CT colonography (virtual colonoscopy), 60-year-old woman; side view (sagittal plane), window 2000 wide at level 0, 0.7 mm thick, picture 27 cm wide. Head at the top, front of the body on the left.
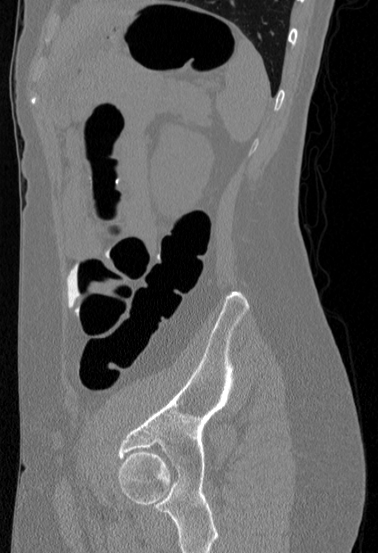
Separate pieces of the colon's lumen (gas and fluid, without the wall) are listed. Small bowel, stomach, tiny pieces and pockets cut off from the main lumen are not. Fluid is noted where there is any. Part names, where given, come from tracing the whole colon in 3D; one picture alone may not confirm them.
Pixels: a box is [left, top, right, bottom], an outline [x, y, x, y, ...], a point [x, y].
Patient prone: fluid settles along the anterior wall.
The plane lies 6 cm left of the midline. 7 separate pieces of colon lumen.
Transverse colon at outline [90, 259, 96, 259, 107, 270, 118, 275, 119, 278, 104, 277, 101, 280, 92, 279, 88, 282, 84, 291, 80, 291, 78, 295, 69, 295, 67, 279, 71, 271, 76, 265, 79, 266, 81, 263, 89, 261]: 1.5 cm wide, 30% of it is fluid, tagged bright, near 800 HU, up to 10 mm deep, fluid at [67, 265, 80, 295]. Transverse colon at outline [91, 295, 115, 298, 124, 304, 123, 312, 112, 326, 93, 335, 88, 334, 84, 330, 80, 316, 76, 315, 75, 309, 68, 305, 69, 300, 83, 302]: 2.6 cm wide, fluid fills about 10%, tagged bright, near 580 HU, up to 11 mm deep, fluid at [68, 300, 82, 315]. Descending colon near the sigmoid colon at outline [196, 211, 208, 217, 209, 235, 205, 252, 195, 256, 202, 268, 194, 285, 183, 293, 172, 289, 181, 297, 179, 303, 168, 318, 159, 317, 157, 328, 129, 365, 120, 367, 112, 361, 106, 364, 109, 370, 118, 372, 112, 384, 96, 389, 87, 387, 80, 377, 80, 368, 89, 340, 110, 336, 130, 318, 136, 291, 148, 287, 147, 275, 162, 263, 162, 240, 172, 235, 183, 216]: 2.7 cm wide. Transverse colon at outline [106, 104, 114, 106, 123, 121, 107, 156, 116, 160, 113, 166, 113, 188, 119, 192, 114, 213, 109, 219, 100, 216, 97, 208, 93, 171, 87, 157, 85, 139, 88, 119, 97, 107]: 2.4 cm wide. Transverse colon at [105, 238, 148, 278]: 2.4 cm wide, almost all gas. Transverse colon at [116, 287, 130, 297]: 0.7 cm wide. Descending colon running into the splenic flexure at [125, 5, 233, 70]: 4.5 cm wide.